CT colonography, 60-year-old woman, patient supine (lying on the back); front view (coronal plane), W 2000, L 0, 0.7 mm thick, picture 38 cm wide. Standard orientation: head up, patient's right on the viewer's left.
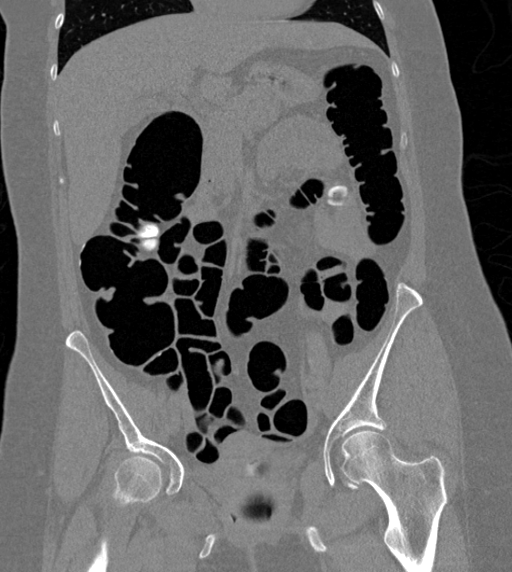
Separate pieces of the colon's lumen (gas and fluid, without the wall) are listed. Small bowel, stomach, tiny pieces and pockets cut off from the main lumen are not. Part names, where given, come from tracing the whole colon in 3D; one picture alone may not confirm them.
Boxes give (left top right bottom), outlines (x y x y ...) and points (x y), in pixels.
Colon lumen: 10 pieces.
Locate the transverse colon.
On the patient's right, (138 224 157 250), 1.0 cm wide, filled with fluid, tagged (960 HU).
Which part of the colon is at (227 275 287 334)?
Sigmoid colon, 2.8 cm wide, gas only.
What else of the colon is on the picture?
Cecum near the ascending colon, on the patient's right, outline (97 236 109 236 136 248 134 254 122 249 129 257 127 267 136 261 155 260 165 271 164 290 141 300 148 306 169 306 173 338 142 363 126 363 117 356 109 338 115 331 98 317 97 302 100 298 106 303 111 301 116 288 102 286 92 290 83 278 81 253 87 242), 3.8 cm wide, gas-filled, no fluid.
Ascending colon near the cecum, on the patient's right, (111 223 133 235), 0.8 cm wide, gas only.
Hepatic flexure running into the ascending colon, on the patient's right, (116 112 201 227), 5.1 cm wide, no fluid.
Cecum, on the patient's right, outline (170 348 173 349 176 354 177 364 174 370 165 373 155 374 151 374 144 370 144 368 148 364 159 357 164 351), 1.4 cm wide, gas only.
Sigmoid colon, near the midline, (248 341 285 391), 2.2 cm wide, gas-filled, no fluid.
Sigmoid colon, near the midline, (274 400 306 435), 2.2 cm wide, no fluid.
Descending colon running into the splenic flexure, on the patient's left, outline (351 65 355 70 369 67 380 80 380 95 376 98 386 116 381 126 389 129 391 144 379 154 393 153 396 168 392 175 401 190 402 222 396 235 381 244 370 237 371 222 367 217 373 217 375 212 366 209 370 205 363 202 360 193 360 185 365 181 355 176 362 163 351 165 354 155 346 154 350 144 343 143 347 137 336 133 334 121 327 116 329 108 337 107 333 100 327 100 327 94 337 83 334 80 326 86 326 75), 3.4 cm wide, filled with gas.
Junction of the sigmoid and descending colon, on the patient's left, (356 260 387 330), 2.2 cm wide, filled with gas.